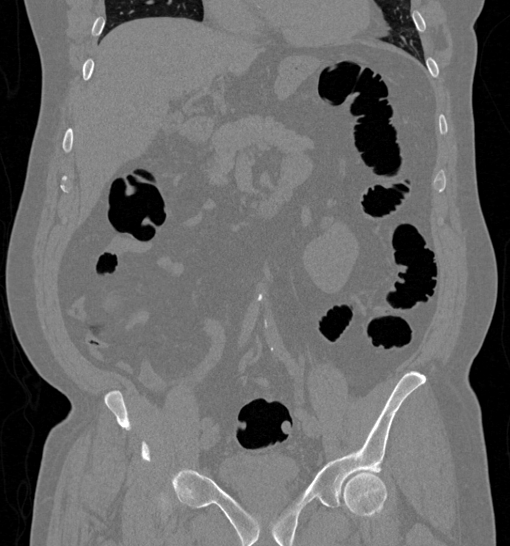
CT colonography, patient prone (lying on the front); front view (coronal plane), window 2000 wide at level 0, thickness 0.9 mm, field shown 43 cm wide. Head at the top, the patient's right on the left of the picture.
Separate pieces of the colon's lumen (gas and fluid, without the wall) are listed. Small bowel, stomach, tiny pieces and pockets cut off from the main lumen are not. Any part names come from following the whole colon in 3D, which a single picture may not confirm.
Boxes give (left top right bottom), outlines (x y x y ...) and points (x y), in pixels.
The open lumen of the colon shows in 8 places.
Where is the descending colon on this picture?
Descending colon running into the left colic (splenic) flexure, on the patient's left, outline (342 62 359 67 357 79 367 68 372 71 371 77 378 74 378 81 386 87 386 96 378 100 386 100 385 104 390 106 391 116 387 123 395 132 394 142 400 159 392 174 376 173 375 166 365 162 364 152 355 144 355 126 365 115 354 115 351 106 360 92 352 90 338 104 319 93 322 71 334 70), 3.2 cm wide, filled with gas; descending colon near the sigmoid colon, on the patient's left, (368 317 410 348), 2.5 cm wide, gas-filled, no fluid; on the patient's left, outline (401 225 410 225 416 229 424 242 423 248 433 254 432 262 435 263 436 271 435 275 430 277 435 280 432 294 425 293 425 301 418 300 410 307 394 307 387 298 391 292 397 290 396 282 405 283 405 279 399 273 406 273 408 269 407 265 396 262 394 254 396 250 393 236 397 227), 2.5 cm wide, gas only.
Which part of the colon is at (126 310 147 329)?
Cecum, 0.8 cm wide, filled with fluid, untagged (50 HU).
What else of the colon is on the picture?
Cecum, on the patient's right, outline (109 289 117 289 119 291 113 296 116 299 126 300 123 300 120 305 115 305 113 307 104 307 104 301 108 298 114 297 108 294), 0.8 cm wide, fluid-filled, almost no gas, untagged (-10 HU).
Right colic (hepatic) flexure, on the patient's right, (108 176 165 240), 2.9 cm wide, no fluid.
Right colic (hepatic) flexure, on the patient's right, (135 170 152 179), 0.5 cm wide, gas-filled, no fluid.
Rectosigmoid region, near the midline, (237 398 291 447), 2.9 cm wide, gas only.